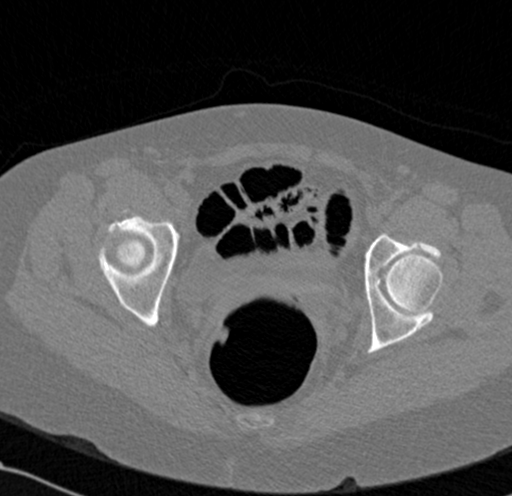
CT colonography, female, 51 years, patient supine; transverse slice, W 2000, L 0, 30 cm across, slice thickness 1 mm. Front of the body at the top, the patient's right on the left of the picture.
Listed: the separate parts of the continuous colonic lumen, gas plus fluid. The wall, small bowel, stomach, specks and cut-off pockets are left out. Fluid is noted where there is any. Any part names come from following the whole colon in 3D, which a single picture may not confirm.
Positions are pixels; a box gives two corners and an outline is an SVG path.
Level: about 12 cm below the top of the iliac crests. Colon lumen: 2 pieces.
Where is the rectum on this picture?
Near the midline, x1=210 y1=300 x2=315 y2=404, 5.0 cm wide.
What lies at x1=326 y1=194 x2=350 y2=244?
Sigmoid colon, 1.4 cm wide.